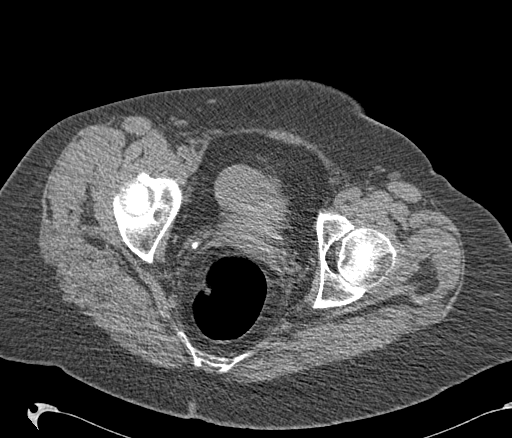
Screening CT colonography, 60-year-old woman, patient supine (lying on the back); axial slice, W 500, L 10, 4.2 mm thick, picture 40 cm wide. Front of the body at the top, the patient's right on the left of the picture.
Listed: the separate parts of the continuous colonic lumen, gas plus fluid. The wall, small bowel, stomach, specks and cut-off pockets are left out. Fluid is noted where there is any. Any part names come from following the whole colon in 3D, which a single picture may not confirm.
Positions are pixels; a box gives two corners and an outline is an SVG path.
Level: about 13 cm below the iliac crests. The open lumen of the colon shows in one place.
1. Rectum, near the midline: x1=195 y1=259 x2=265 y2=338; 3.9 cm wide.